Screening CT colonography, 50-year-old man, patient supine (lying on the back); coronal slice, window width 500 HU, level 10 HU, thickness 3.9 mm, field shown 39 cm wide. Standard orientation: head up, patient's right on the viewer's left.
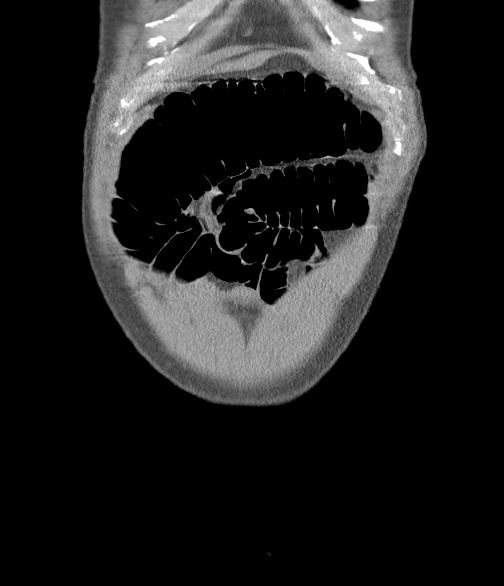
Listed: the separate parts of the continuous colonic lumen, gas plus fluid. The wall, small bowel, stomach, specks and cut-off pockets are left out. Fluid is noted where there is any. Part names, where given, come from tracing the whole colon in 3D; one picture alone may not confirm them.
Positions are pixels; a box gives two corners and an outline is an SVG path.
Colon lumen: 4 pieces.
1. Colon, on the patient's right: outline M119 200L149 219L153 224L154 232L152 235L144 232L138 233L147 238L140 246L134 247L126 245L117 231L116 225L128 231L132 230L115 217L116 202Z; 1.4 cm wide.
2. Colon, across the midline: outline M286 74L301 76L304 93L315 76L324 94L338 91L336 96L357 111L354 148L346 117L340 125L341 154L329 153L326 128L324 155L312 154L310 145L307 156L295 154L288 161L264 163L257 156V164L244 159L243 170L233 174L218 156L225 176L213 183L201 168L209 189L196 198L186 190L190 199L183 207L170 192L179 212L165 221L120 193L127 149L147 123L163 125L155 116L167 108L168 97L188 95L197 107L192 94L198 89L211 92L221 82L228 92L232 82L238 93L243 81L257 95V85L266 92L264 83L273 76L284 93Z; 5.4 cm wide.
3. Colon, on the patient's left: outline M340 162L349 163L356 176L362 167L366 176L360 222L350 200V223L337 226L335 197L329 200L332 226L327 228L319 225L318 202L308 225L302 206L297 225H291L290 210L282 223L276 209L277 223L271 224L265 211L263 218L245 206L242 212L256 218L245 222L264 225L254 237L277 229L273 249L286 229L287 246L296 233V248L306 237L311 252L269 265L268 251L261 260L244 258L247 241L231 249L221 244L227 221L219 217L247 182L269 180L274 172L284 178L289 168L298 179L300 168L315 183V167L321 165L331 186L327 167L341 179Z; 2.6 cm wide.
4. Colon, on the patient's left: x1=361 y1=114 x2=380 y2=150; 1.5 cm wide.